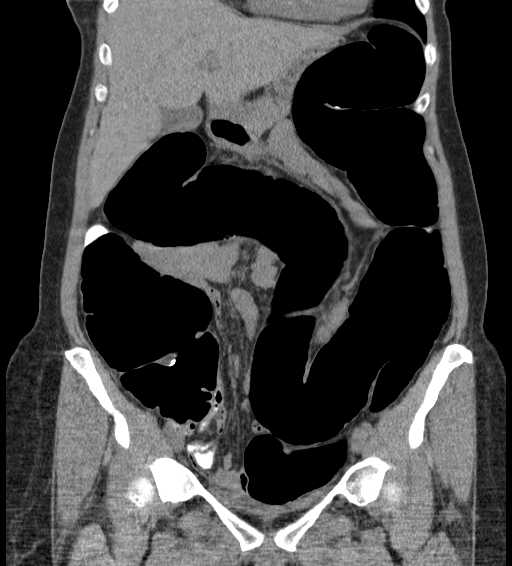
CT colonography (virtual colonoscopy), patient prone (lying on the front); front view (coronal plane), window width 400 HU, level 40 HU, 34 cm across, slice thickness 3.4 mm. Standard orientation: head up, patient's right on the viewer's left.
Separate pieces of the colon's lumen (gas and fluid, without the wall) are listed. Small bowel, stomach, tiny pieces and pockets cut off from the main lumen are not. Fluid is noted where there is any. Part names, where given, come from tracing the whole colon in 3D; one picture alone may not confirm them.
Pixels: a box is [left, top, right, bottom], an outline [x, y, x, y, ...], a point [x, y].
The open lumen of the colon shows in 7 places.
Stretch from the ascending colon to the cecum, on the patient's right, at outline [109, 234, 158, 278, 195, 288, 208, 301, 209, 317, 204, 328, 193, 331, 193, 340, 198, 342, 208, 335, 216, 345, 214, 386, 198, 388, 200, 393, 209, 395, 202, 401, 208, 406, 206, 411, 198, 419, 179, 420, 165, 414, 160, 404, 147, 404, 123, 382, 128, 373, 150, 365, 174, 367, 184, 354, 181, 349, 167, 350, 154, 359, 122, 369, 118, 360, 109, 363, 92, 340, 87, 318, 95, 317, 96, 312, 85, 306, 82, 285, 88, 276, 83, 275, 84, 255, 86, 248]: 5.9 cm wide, gas, with bright residue at its wall. Ascending colon, on the patient's right, at [86, 228, 105, 242]: 0.6 cm wide, filled with fluid, contrast-tagged, about 980 HU. Transverse colon, across the midline, at outline [187, 133, 201, 141, 204, 158, 182, 180, 179, 191, 196, 182, 205, 168, 230, 167, 256, 173, 262, 180, 269, 179, 270, 186, 278, 180, 289, 183, 297, 191, 305, 190, 320, 198, 333, 211, 340, 228, 338, 238, 343, 242, 343, 258, 315, 302, 279, 308, 279, 281, 291, 261, 285, 260, 261, 233, 242, 226, 215, 238, 162, 245, 138, 238, 110, 219, 115, 214, 105, 210, 108, 199, 140, 158, 166, 136]: 4.5 cm wide. Sigmoid colon, near the midline, at [246, 437, 342, 502]: 3.1 cm wide. Transverse colon, on the patient's left, at outline [399, 229, 422, 231, 424, 238, 440, 250, 440, 267, 445, 271, 449, 295, 444, 321, 428, 316, 427, 322, 439, 325, 434, 336, 405, 344, 380, 363, 367, 387, 364, 404, 331, 436, 307, 443, 290, 442, 258, 418, 252, 401, 255, 352, 260, 336, 268, 327, 285, 320, 310, 319, 300, 377, 305, 386, 319, 352, 351, 318, 350, 309, 377, 249, 392, 231]: 5.3 cm wide. Splenic flexure running into the transverse colon, on the patient's left, at outline [381, 27, 409, 34, 419, 45, 422, 79, 413, 99, 401, 105, 376, 107, 341, 106, 328, 100, 321, 105, 336, 113, 404, 109, 419, 117, 423, 132, 421, 156, 434, 184, 434, 214, 427, 223, 390, 223, 380, 219, 352, 182, 348, 168, 320, 156, 301, 137, 294, 120, 296, 90, 305, 72, 330, 53, 349, 45, 365, 43, 375, 52, 378, 47, 370, 37]: 5.2 cm wide. Sigmoid-descending junction, on the patient's left, at outline [426, 345, 430, 345, 430, 347, 410, 378, 391, 400, 380, 407, 375, 407, 373, 404, 374, 394, 382, 371, 404, 352]: 1.8 cm wide.